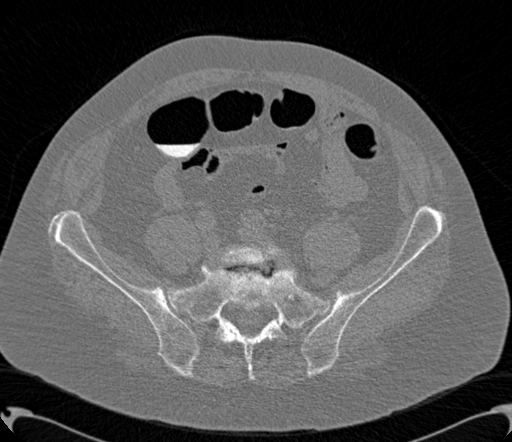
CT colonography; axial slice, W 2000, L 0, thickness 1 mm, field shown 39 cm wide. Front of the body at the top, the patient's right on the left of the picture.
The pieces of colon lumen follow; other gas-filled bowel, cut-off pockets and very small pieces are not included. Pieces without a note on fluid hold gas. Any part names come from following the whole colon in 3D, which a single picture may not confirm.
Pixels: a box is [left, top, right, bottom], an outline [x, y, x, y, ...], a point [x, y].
The fluid lies against the posterior wall of the bowel, so the patient is supine (lying on the back).
Height: about 4 cm below the top of the iliac crests. Colon lumen: 4 pieces.
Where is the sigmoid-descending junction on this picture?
On the patient's left, [346, 124, 375, 157], 2.1 cm wide.
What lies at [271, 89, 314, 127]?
Sigmoid colon, 2.3 cm wide.
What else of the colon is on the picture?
Cecum, on the patient's right, [148, 97, 207, 156], 3.9 cm wide, fluid fills about 15%, contrast-tagged, about 900 HU, up to 11 mm deep, fluid at [156, 142, 197, 156].
Sigmoid colon, near the midline, [210, 90, 262, 130], 2.9 cm wide.